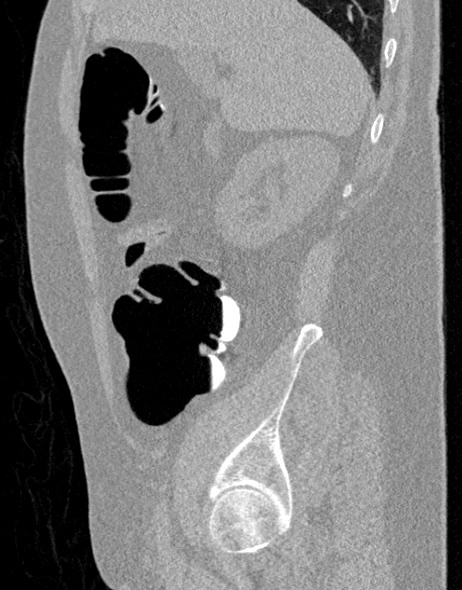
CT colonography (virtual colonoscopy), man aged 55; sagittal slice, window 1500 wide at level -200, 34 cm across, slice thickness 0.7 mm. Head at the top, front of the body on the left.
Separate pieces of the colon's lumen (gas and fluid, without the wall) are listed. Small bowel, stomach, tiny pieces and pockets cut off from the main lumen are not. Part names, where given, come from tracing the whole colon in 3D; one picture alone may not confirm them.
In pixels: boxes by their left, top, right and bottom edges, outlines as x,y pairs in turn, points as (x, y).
The fluid lies against the back wall of the bowel, so the patient is supine (lying on the back).
The plane lies 8 cm right of the midline. The open lumen of the colon shows in 5 places.
Transverse colon running into the right colic (hepatic) flexure at (l=79, t=47, r=148, b=176): 4.3 cm wide, filled with gas. Transverse colon at (l=91, t=178, r=127, b=190): 0.8 cm wide, gas only. Transverse colon at (l=96, t=194, r=129, b=221): 1.9 cm wide, filled with gas. Cecum near the ascending colon at outline (185,261,218,280,214,296,234,301,238,326,221,351,202,341,197,345,200,356,214,356,221,363,224,374,218,386,196,393,166,422,149,424,138,418,129,400,130,357,126,341,113,322,114,306,122,296,137,303,143,299,154,304,162,302,161,297,139,284,141,273,153,265,172,267,192,286,198,286,199,280,182,268): 5.4 cm wide, fluid fills about 10%, contrast-tagged, about 940 HU, up to 17 mm deep, fluid at (l=216, t=297, r=238, b=351) and (l=207, t=356, r=224, b=389). Ascending colon near the right colic (hepatic) flexure at (l=147, t=106, r=161, b=122): 0.8 cm wide, filled with gas.